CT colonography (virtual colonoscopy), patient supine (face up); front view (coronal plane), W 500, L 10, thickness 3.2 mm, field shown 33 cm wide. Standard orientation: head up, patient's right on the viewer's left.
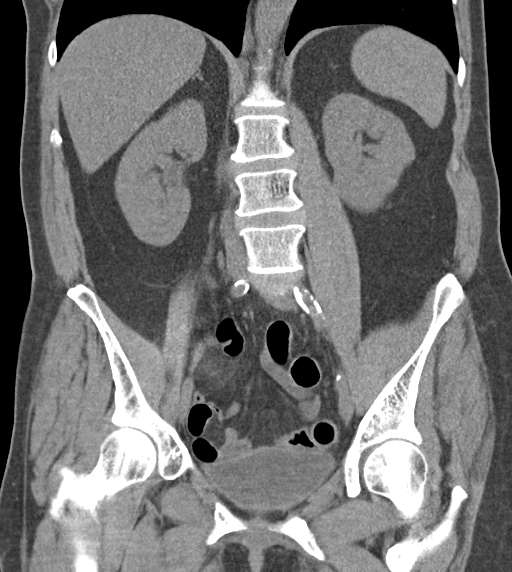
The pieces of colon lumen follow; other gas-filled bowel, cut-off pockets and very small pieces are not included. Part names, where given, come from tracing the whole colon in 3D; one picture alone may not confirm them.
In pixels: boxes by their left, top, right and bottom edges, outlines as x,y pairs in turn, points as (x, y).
The open lumen of the colon shows in 3 places.
1. Colonic loop, near the midline: (l=268, t=323, r=287, b=359); 1.3 cm wide; filled with gas.
2. Colonic loop, on the patient's left: (l=292, t=358, r=318, b=385); 1.5 cm wide; no fluid.
3. Colonic loop, on the patient's left: (l=316, t=424, r=331, b=442); 1.0 cm wide; filled with gas.